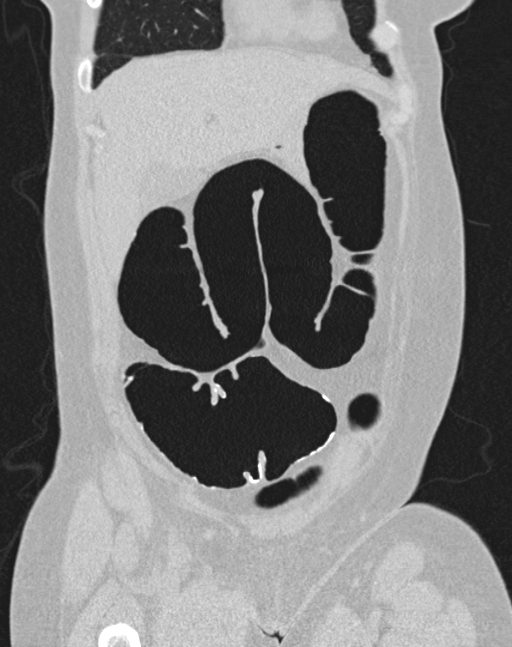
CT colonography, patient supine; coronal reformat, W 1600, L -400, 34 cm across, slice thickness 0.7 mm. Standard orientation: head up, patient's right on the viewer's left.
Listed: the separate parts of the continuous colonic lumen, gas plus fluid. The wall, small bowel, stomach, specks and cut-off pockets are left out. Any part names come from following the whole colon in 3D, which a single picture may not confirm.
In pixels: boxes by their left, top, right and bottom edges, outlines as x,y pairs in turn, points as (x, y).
The open lumen of the colon shows in 6 places.
1. Loop of colon, across the midline: outline (253,159,274,165,305,189,329,238,331,279,314,331,321,330,337,286,370,295,344,282,348,272,371,277,373,312,363,342,339,366,312,366,271,330,258,229,262,187,250,195,265,302,257,344,217,368,197,370,167,360,121,313,118,288,141,223,161,207,174,208,186,235,178,246,191,252,201,305,207,304,220,336,228,337,198,251,194,207,214,175); 5.4 cm wide; filled with gas.
2. Loop of colon, across the midline: outline (248,357,266,358,287,379,320,394,332,406,335,426,323,444,295,459,277,477,266,477,267,458,259,450,257,478,244,470,241,475,245,482,241,485,207,485,176,466,151,440,126,393,135,375,126,373,136,363,189,373,196,377,191,390,197,392,206,383,209,402,215,406,219,397,227,397,215,376,227,369,231,378,237,380,237,364); 5.3 cm wide; gas, with bright residue at its wall.
3. Loop of colon, near the midline: outline (310,468,313,468,314,470,317,468,318,472,315,479,309,483,307,487,301,488,294,495,288,496,285,500,276,505,259,505,257,502,257,496,264,488,285,479,291,479,296,482,297,479); 1.3 cm wide; gas-filled, no fluid.
4. Loop of colon, on the patient's left: (l=304, t=91, r=385, b=251); 5.2 cm wide; no fluid.
5. Loop of colon, on the patient's left: (l=349, t=394, r=377, b=426); 1.8 cm wide; no fluid.
6. Loop of colon, on the patient's left: (l=353, t=254, r=369, b=263); 0.5 cm wide; no fluid.